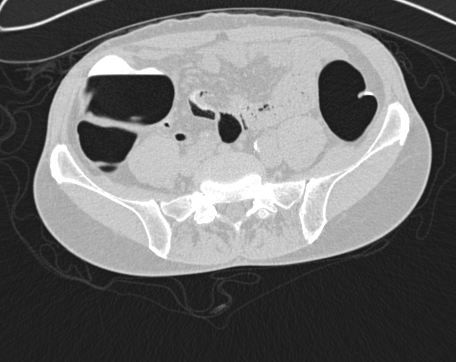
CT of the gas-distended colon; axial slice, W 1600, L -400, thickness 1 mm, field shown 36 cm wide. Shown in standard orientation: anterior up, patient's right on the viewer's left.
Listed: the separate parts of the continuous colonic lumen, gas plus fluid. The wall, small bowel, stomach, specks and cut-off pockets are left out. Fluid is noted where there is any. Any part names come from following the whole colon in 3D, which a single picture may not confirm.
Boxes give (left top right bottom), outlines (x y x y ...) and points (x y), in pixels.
Position: prone, as the fluid layers on the front side.
The slice lies about 3 cm below the top of the iliac crests. 3 separate pieces of colon lumen.
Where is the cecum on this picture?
Cecum near the ascending colon, on the patient's right, (78 121 135 162), 2.7 cm wide; on the patient's right, (87 56 173 123), 4.0 cm wide, fluid fills about 20%, tagged (670 HU), fluid at (89 56 163 77).
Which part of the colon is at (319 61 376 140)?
Junction of the sigmoid and descending colon, 3.2 cm wide.
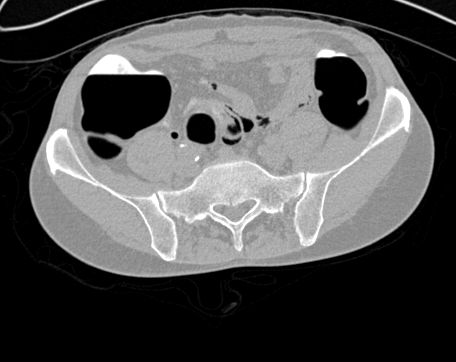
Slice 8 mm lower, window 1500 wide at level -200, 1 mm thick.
4 separate pieces of colon lumen.
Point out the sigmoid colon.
Near the midline, (187 114 214 143), 2.0 cm wide.
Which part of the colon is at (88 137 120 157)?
Upper cecum or lowest ascending colon, 1.3 cm wide.
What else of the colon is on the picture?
Cecum, on the patient's right, (82 55 170 138), 5.4 cm wide, about 15% fluid, contrast-tagged, about 660 HU, up to 17 mm deep, fluid at (88 55 161 76).
Junction of the sigmoid and descending colon, on the patient's left, (315 51 367 128), 3.5 cm wide, fluid fills about 5%, tagged bright, near 920 HU, up to 6 mm deep, fluid at (317 51 340 58).
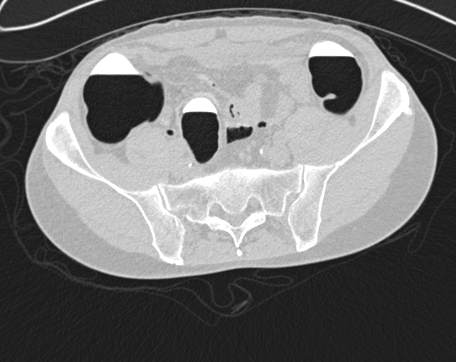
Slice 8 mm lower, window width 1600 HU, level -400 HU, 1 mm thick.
3 separate pieces of colon lumen.
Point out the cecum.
On the patient's right, (84 54 162 142), 4.9 cm wide, 15% of it is fluid, tagged (670 HU), up to 18 mm deep, fluid at (90 54 140 76).
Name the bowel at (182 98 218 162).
Sigmoid colon, 2.8 cm wide, about 20% fluid, contrast-tagged, about 1070 HU, up to 13 mm deep, fluid at (184 98 215 114).
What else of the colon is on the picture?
Junction of the sigmoid and descending colon, on the patient's left, (309 42 361 113), 3.5 cm wide, about 20% fluid, contrast-tagged, about 1100 HU, up to 12 mm deep, fluid at (310 42 351 57).